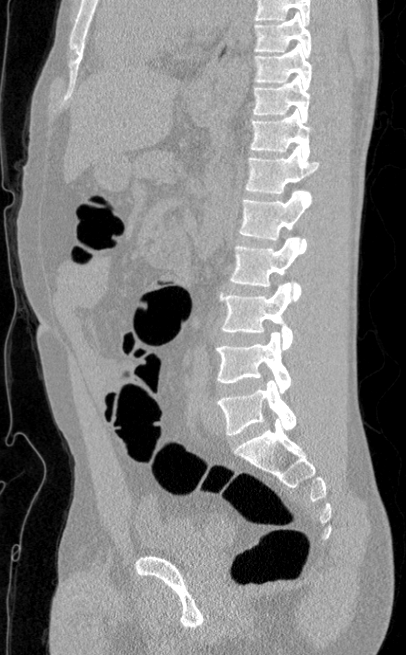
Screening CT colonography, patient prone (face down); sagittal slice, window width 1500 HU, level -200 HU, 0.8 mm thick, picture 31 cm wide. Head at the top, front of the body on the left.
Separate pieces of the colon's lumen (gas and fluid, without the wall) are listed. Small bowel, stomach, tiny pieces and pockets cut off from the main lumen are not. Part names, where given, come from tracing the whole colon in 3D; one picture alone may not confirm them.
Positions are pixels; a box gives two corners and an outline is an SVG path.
The plane lies 1 cm left of the midline. The open lumen of the colon shows in 8 places.
Transverse colon at x1=72 y1=247 x2=90 y2=261: 0.9 cm wide, no fluid. Transverse colon at x1=77 y1=205 x2=123 y2=249: 2.6 cm wide, gas-filled, no fluid. Sigmoid colon at x1=114 y1=385 x2=160 y2=460: 2.9 cm wide, gas only. Sigmoid colon at x1=134 y1=287 x2=190 y2=344: 2.9 cm wide, gas-filled, no fluid. Sigmoid colon near the rectum at x1=153 y1=443 x2=205 y2=493: 3.1 cm wide, gas-filled, no fluid. Upper rectum or lowest sigmoid colon at outline M213 467H222L232 473L227 482L217 491L203 489L202 487L204 481Z: 1.5 cm wide, filled with gas. Upper rectum or lowest sigmoid colon at outline M242 474L253 477L273 492L290 514L291 520L283 524L279 522L277 524L261 523L249 520L243 515L223 495L230 484Z: 2.6 cm wide, gas only. Rectum at x1=231 y1=530 x2=308 y2=583: 3.5 cm wide, gas-filled, no fluid.